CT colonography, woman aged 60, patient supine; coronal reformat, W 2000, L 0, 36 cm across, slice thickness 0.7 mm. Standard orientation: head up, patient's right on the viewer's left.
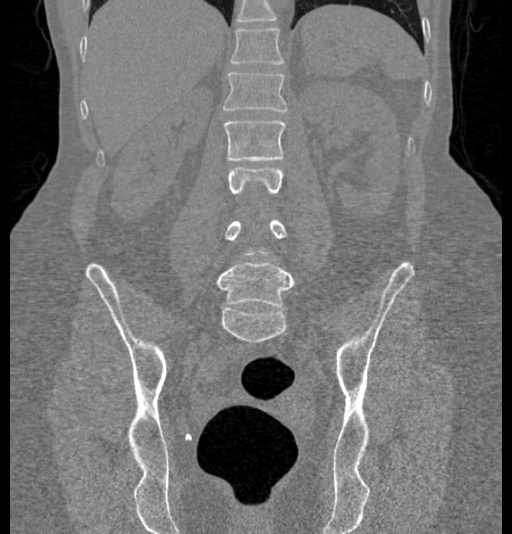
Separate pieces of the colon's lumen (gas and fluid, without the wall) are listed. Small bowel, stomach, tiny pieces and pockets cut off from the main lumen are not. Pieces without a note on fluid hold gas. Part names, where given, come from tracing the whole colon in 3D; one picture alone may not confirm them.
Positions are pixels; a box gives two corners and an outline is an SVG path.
Colon lumen: 2 pieces.
Rectum, near the midline, at x1=197 y1=406 x2=297 y2=503: 5.5 cm wide. Upper rectum or lowest sigmoid colon, near the midline, at x1=242 y1=358 x2=293 y2=399: 2.8 cm wide.